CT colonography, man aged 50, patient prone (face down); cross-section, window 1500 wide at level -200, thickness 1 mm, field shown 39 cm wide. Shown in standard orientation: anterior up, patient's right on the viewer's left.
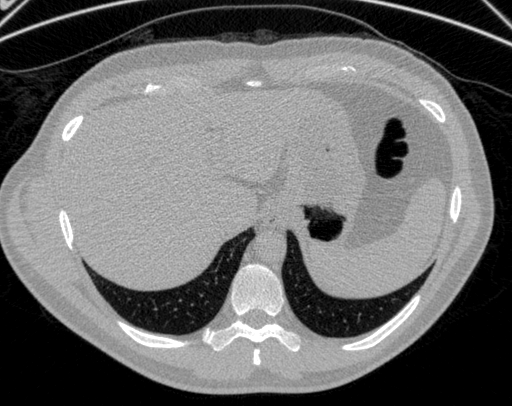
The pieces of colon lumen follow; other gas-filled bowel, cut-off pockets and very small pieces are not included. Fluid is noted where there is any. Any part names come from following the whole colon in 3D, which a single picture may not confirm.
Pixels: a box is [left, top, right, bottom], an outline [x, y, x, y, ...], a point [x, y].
Height: about 24 cm above the top of the iliac crests. One piece of colon lumen.
1. Left colic (splenic) flexure, on the patient's left: outline [395, 119, 399, 121, 400, 127, 403, 129, 404, 133, 403, 136, 395, 138, 394, 142, 405, 143, 406, 152, 401, 156, 394, 155, 390, 157, 393, 160, 401, 162, 400, 169, 391, 176, 384, 176, 379, 174, 381, 173, 378, 172, 376, 166, 377, 151, 385, 136, 387, 124, 390, 120]; 1.4 cm wide.